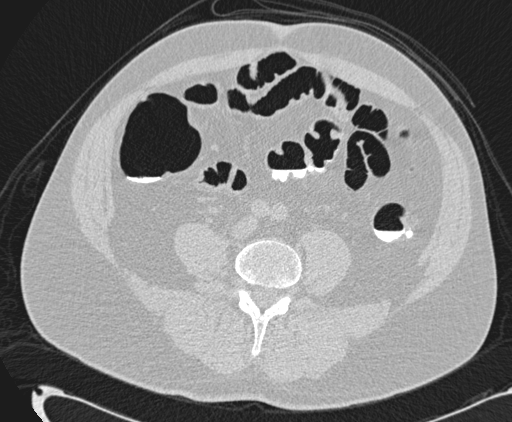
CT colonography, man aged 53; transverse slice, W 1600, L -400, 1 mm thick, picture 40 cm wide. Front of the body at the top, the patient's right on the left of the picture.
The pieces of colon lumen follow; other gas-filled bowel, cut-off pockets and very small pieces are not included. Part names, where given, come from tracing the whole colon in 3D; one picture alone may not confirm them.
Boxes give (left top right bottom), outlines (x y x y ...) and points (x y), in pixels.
Patient supine (face up): fluid settles along the posterior wall.
Level: at the iliac crests. Colon lumen: 4 pieces.
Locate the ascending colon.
On the patient's right, (120 93 200 182), 5.2 cm wide, about 5% fluid, tagged bright, near 750 HU, up to 6 mm deep, fluid at (127 175 160 182).
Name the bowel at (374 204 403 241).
Descending colon near the sigmoid colon, 2.0 cm wide, fluid fills about 30%, tagged bright, near 900 HU, up to 11 mm deep, fluid at (375 228 403 241).
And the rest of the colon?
Sigmoid colon, near the midline, outline (284 142 293 142 300 146 303 152 302 160 307 166 308 171 303 175 288 174 282 181 273 176 272 168 268 163 268 155 272 151 275 154 282 156 284 154 282 148), 1.8 cm wide, 30% of it is fluid, tagged bright, near 1010 HU, fluid at (272 166 308 181).
Sigmoid colon, on the patient's left, outline (321 121 326 121 333 125 333 127 329 130 329 138 332 141 337 139 338 143 332 151 332 156 322 160 322 170 316 171 313 170 313 166 315 164 312 157 314 154 306 145 305 136 307 133 315 140 318 140 320 138 320 134 315 130 315 125), 1.6 cm wide, about 5% fluid, tagged bright, near 520 HU, up to 5 mm deep, fluid at (313 166 322 171).